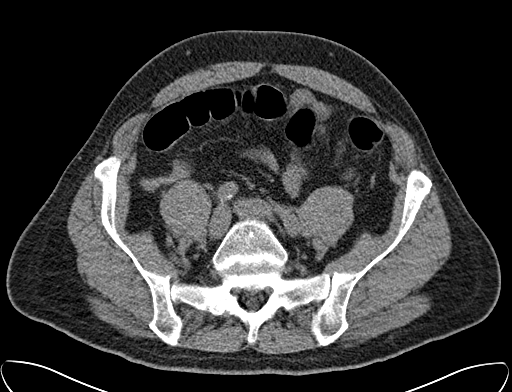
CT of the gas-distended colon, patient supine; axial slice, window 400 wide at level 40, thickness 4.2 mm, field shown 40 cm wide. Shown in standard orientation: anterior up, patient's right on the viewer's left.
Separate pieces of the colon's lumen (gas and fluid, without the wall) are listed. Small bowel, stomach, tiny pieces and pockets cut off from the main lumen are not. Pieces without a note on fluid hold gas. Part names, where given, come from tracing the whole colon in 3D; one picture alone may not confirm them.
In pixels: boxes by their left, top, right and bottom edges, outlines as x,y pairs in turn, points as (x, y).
Level: about 5 cm below the top of the iliac crests. Colon lumen: 4 pieces.
| Part | Side | Place | Width |
| --- | --- | --- | --- |
| sigmoid colon | on the patient's right | outline (220,90,229,92,232,97,233,106,227,114,221,117,214,116,208,103,207,119,195,124,183,110,182,115,187,125,183,132,161,148,147,144,145,128,156,115,174,104,181,107,182,102,194,94,205,95,209,91) | 2.3 cm |
| sigmoid colon | near the midline | (l=257, t=87, r=281, b=117) | 1.7 cm |
| sigmoid colon | on the patient's left | (l=287, t=111, r=312, b=143) | 1.7 cm |
| sigmoid colon | on the patient's left | (l=351, t=119, r=378, b=147) | 1.7 cm |